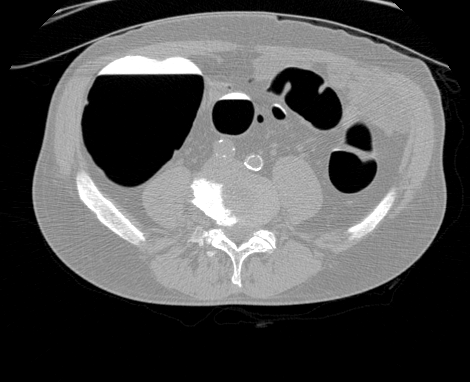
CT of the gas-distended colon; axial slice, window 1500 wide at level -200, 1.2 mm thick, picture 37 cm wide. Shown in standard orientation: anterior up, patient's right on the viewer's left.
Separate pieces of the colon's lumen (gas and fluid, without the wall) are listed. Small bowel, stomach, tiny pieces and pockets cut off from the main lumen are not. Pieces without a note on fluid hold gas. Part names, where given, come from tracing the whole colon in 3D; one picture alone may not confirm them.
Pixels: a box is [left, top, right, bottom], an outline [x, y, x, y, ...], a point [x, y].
Position: prone, as the fluid layers on the front side.
The slice lies about 1 cm below the iliac crests. Colon lumen: 6 pieces.
1. Loop of colon, on the patient's right: [82, 55, 203, 185]; 8.2 cm wide; about 15% fluid, tagged bright, near 660 HU, up to 17 mm deep, fluid at [98, 55, 200, 76].
2. Loop of colon, near the midline: [213, 93, 253, 134]; 3.1 cm wide; about 10% fluid, tagged (740 HU), up to 6 mm deep, fluid at [219, 93, 249, 100].
3. Loop of colon, on the patient's left: outline [288, 68, 310, 71, 319, 76, 322, 79, 317, 88, 319, 95, 326, 88, 335, 93, 341, 108, 340, 117, 335, 125, 325, 129, 317, 127, 292, 109, 285, 100, 292, 87, 289, 80, 283, 84, 279, 93, 269, 89, 276, 77]; 2.6 cm wide.
4. Loop of colon, on the patient's left: [272, 107, 284, 118]; 0.6 cm wide; gas, with bright residue at its wall.
5. Loop of colon, on the patient's left: [329, 151, 376, 192]; 2.8 cm wide.
6. Loop of colon, on the patient's left: [347, 125, 370, 149]; 1.6 cm wide.